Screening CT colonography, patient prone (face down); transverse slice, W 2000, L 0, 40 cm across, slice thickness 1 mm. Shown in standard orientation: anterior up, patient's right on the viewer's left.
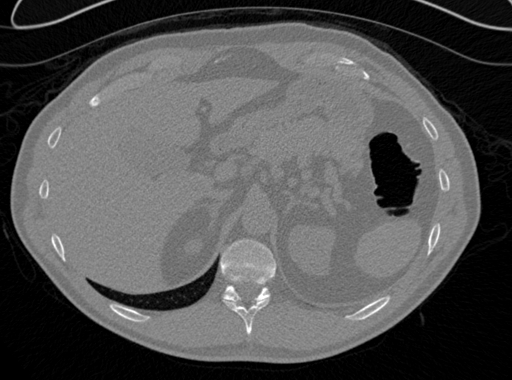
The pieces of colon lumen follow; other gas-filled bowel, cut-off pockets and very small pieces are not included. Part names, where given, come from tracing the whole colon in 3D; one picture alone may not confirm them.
Boxes give (left top right bottom), outlines (x y x y ...) and points (x y), in pixels.
Level: about 20 cm above the iliac crests. One piece of colon lumen.
Splenic flexure, on the patient's left, at (370 133 420 207): 3.2 cm wide, filled with gas.